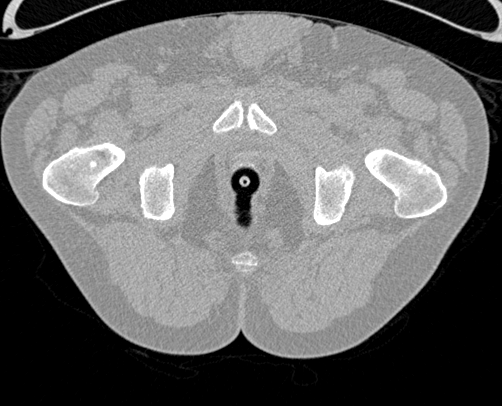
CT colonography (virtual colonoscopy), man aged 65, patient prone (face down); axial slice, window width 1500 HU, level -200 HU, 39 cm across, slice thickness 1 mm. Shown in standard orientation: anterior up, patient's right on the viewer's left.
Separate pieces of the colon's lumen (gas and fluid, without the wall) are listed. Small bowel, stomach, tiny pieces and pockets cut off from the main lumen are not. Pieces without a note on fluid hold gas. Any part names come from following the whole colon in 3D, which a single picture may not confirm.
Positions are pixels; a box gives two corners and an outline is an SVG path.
Height: about 17 cm below the top of the iliac crests. The open lumen of the colon shows in one place.
Rectum, near the midline, at outline M243 169L253 171L256 174L258 180L257 187L249 195V207L246 214L244 215L245 217H248L246 225L239 221L240 215L243 212H240L239 210L240 208L236 202L238 193L232 186V177L236 172Z: 1.9 cm wide.